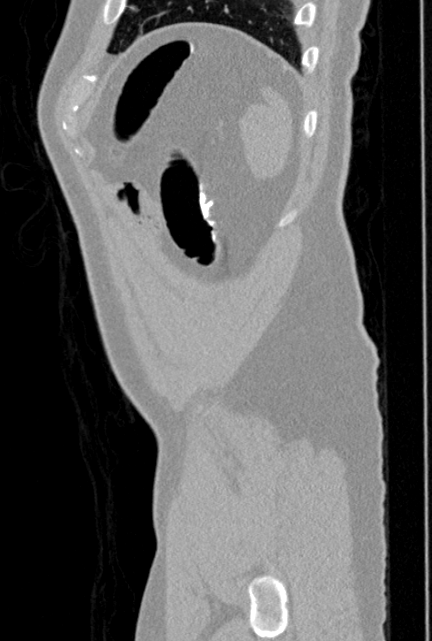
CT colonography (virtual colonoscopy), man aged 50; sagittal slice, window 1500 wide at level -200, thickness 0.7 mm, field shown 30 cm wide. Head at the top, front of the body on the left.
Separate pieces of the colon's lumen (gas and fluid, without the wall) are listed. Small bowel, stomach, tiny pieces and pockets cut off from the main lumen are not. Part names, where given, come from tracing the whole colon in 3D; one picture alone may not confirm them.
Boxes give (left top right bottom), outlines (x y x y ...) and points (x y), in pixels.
The fluid lies against the back wall of the bowel, so the patient is supine (lying on the back).
The plane lies 13 cm left of the midline. The open lumen of the colon shows in 2 places.
1. Splenic flexure running into the transverse colon: outline (174 41 185 41 192 51 188 51 187 57 173 71 140 126 127 138 119 137 115 129 116 112 128 77 148 55); 2.5 cm wide; gas only.
2. Descending colon: (161 160 214 264); 3.1 cm wide; about 10% fluid, tagged bright, near 910 HU, fluid at (198 183 212 226).